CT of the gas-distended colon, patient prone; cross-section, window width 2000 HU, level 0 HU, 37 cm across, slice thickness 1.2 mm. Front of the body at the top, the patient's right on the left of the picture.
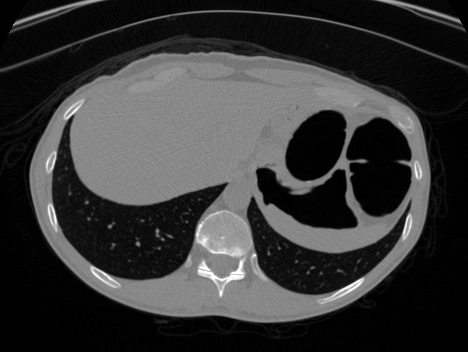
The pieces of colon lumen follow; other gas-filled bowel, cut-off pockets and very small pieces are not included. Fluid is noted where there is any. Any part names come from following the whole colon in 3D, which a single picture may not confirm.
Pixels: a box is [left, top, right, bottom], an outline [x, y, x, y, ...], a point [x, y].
Height: about 18 cm above the iliac crests. Colon lumen: 2 pieces.
1. Transverse colon, on the patient's left: [286, 111, 345, 180]; 3.9 cm wide.
2. Left colic (splenic) flexure, on the patient's left: [347, 118, 410, 215]; 4.1 cm wide.